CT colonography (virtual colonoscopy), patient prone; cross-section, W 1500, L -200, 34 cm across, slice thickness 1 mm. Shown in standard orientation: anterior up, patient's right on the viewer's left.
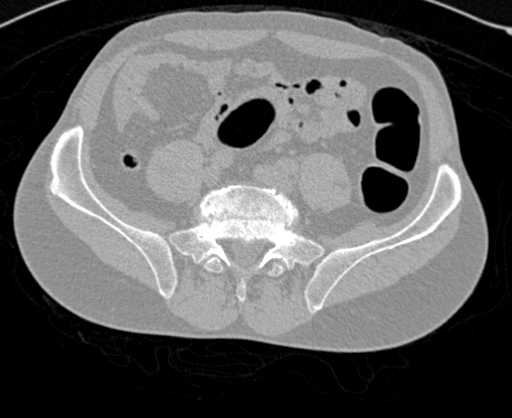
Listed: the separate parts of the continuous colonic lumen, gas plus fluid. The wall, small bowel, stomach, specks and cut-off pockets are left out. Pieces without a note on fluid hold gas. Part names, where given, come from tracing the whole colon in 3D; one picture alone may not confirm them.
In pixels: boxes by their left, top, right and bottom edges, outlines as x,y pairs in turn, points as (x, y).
Level: about 3 cm below the top of the iliac crests. Colon lumen: 3 pieces.
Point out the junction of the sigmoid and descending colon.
On the patient's left, (l=362, t=167, r=407, b=211), 2.5 cm wide; sigmoid colon near the descending colon, on the patient's left, (l=373, t=88, r=418, b=170), 2.6 cm wide.
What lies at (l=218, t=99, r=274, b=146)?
Sigmoid colon, 2.4 cm wide.
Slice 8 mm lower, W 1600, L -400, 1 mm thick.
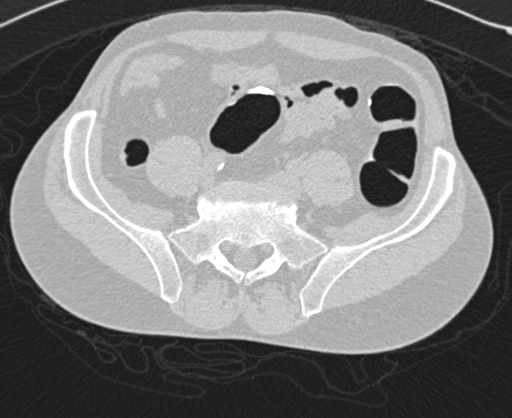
Colon lumen: 3 pieces.
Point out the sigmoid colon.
Near the midline, outline (258,87,273,92,279,106,275,121,241,151,230,152,215,145,210,134,220,115,248,91), 2.8 cm wide, 5% of it is fluid, tagged (1660 HU), up to 6 mm deep, fluid at (l=247, t=87, r=273, b=95); on the patient's left, (l=371, t=87, r=414, b=120), 2.1 cm wide.
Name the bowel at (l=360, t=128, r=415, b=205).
Junction of the sigmoid and descending colon, 2.5 cm wide.
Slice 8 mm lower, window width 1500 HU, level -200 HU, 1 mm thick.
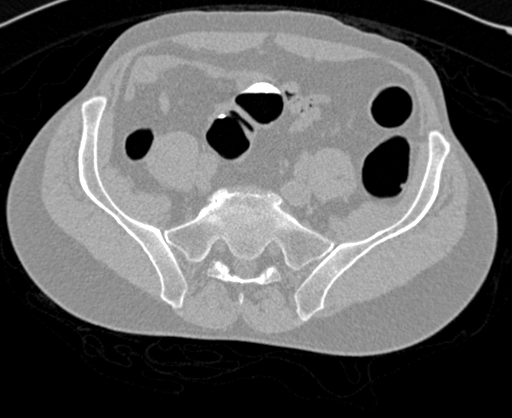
The open lumen of the colon shows in 4 places.
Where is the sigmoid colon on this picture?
Near the midline, outline (231,112,237,114,251,129,240,119,237,120,248,141,248,146,237,156,230,158,219,153,209,143,207,133,215,120,226,117,230,118,232,116), 2.2 cm wide; near the midline, (l=236, t=83, r=282, b=122), 2.4 cm wide, 25% of it is fluid, tagged bright, near 1600 HU, up to 9 mm deep, fluid at (l=241, t=83, r=280, b=95); on the patient's left, (l=372, t=87, r=411, b=126), 2.4 cm wide.
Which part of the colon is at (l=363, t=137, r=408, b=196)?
Junction of the sigmoid and descending colon, 2.8 cm wide.